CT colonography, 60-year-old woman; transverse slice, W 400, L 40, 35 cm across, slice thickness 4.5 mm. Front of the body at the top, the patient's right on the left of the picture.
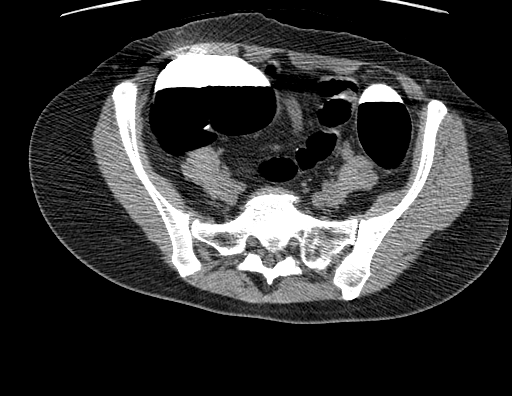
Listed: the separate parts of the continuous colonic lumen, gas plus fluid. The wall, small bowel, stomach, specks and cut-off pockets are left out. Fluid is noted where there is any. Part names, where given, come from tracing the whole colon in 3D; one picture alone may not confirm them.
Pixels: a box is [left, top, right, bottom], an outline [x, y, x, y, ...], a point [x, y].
The fluid lies against the anterior wall of the bowel, so the patient is prone (face down).
Level: about 4 cm below the top of the iliac crests. The open lumen of the colon shows in 2 places.
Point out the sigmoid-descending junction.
On the patient's left, [359, 85, 409, 165], 3.5 cm wide, fluid fills about 20%, tagged (1260 HU), up to 14 mm deep, fluid at [360, 85, 401, 104].
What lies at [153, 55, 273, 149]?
Stretch from the ascending colon to the cecum, 4.3 cm wide, about 35% fluid, contrast-tagged, about 1100 HU, up to 25 mm deep, fluid at [156, 55, 269, 91].
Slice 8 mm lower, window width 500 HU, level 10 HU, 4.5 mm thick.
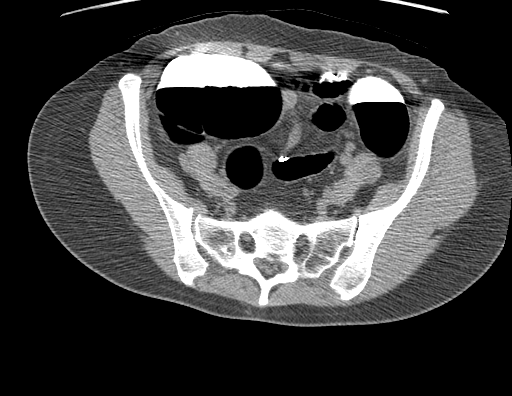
Colon lumen: 3 pieces.
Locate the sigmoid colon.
Near the midline, [228, 148, 260, 186], 2.1 cm wide.
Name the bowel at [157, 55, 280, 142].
Cecum near the ascending colon, 5.4 cm wide, about 40% fluid, contrast-tagged, about 1030 HU, up to 25 mm deep, fluid at [158, 55, 275, 90].
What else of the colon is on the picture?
Sigmoid-descending junction, on the patient's left, [352, 78, 407, 153], 3.4 cm wide, 35% of it is fluid, tagged (1280 HU), up to 19 mm deep, fluid at [352, 78, 403, 105].
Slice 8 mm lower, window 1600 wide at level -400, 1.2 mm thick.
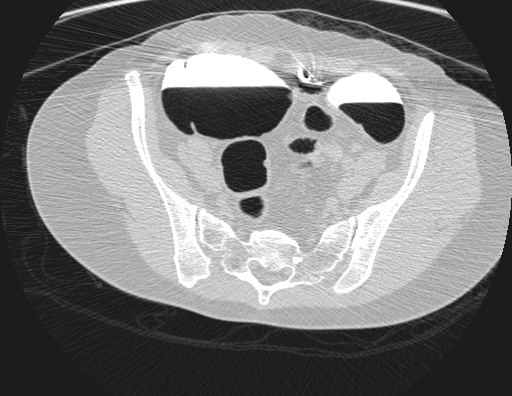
Colon lumen: 4 pieces.
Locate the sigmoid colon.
Near the midline, [222, 140, 265, 191], 2.7 cm wide; near the midline, [241, 197, 261, 216], 1.1 cm wide; sigmoid colon near the descending colon, on the patient's left, [338, 73, 403, 142], 3.4 cm wide, fluid fills about 50%, tagged (1240 HU), up to 23 mm deep, fluid at [338, 73, 401, 106].
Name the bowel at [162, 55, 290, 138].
Cecum, 5.6 cm wide, about 40% fluid, contrast-tagged, about 980 HU, up to 25 mm deep, fluid at [162, 55, 286, 90].